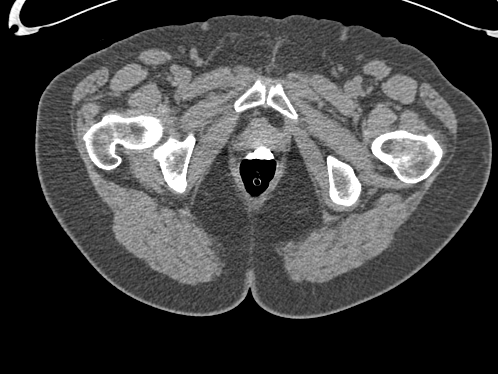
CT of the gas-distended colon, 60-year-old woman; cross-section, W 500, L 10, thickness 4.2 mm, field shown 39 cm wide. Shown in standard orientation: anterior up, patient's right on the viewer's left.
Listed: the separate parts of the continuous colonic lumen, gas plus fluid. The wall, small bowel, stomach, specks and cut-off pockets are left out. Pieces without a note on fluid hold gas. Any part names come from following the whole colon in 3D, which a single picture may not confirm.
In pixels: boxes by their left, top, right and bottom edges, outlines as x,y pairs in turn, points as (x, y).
Patient prone (lying on the front): fluid settles along the front wall.
The slice lies about 16 cm below the iliac crests. One piece of colon lumen.
1. Rectum, near the midline: outline (260,148,264,148,270,152,272,160,275,163,274,169,266,187,257,193,252,193,246,187,240,168,242,162,250,154); 2.5 cm wide; 25% of it is fluid, contrast-tagged, about 1660 HU, up to 11 mm deep, fluid at (l=246, t=148, r=272, b=161).
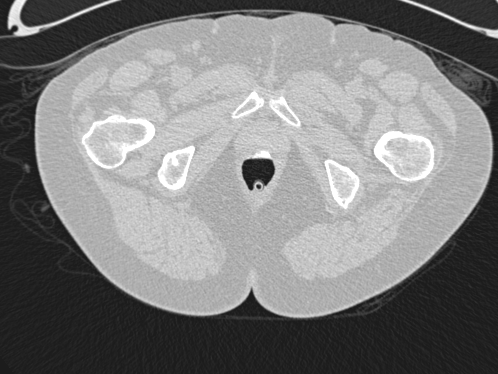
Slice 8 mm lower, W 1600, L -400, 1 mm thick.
The open lumen of the colon shows in one place.
1. Rectum, near the midline: (l=242, t=151, r=273, b=189); 2.0 cm wide; 15% of it is fluid, tagged (470 HU), up to 7 mm deep, fluid at (l=248, t=151, r=270, b=159).
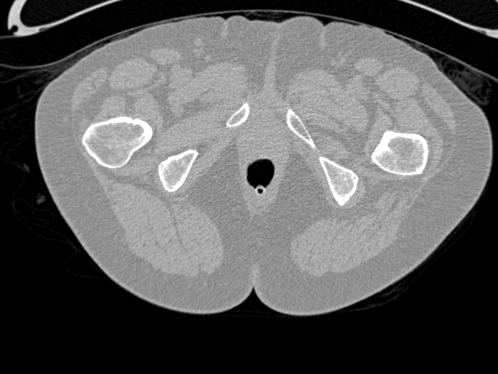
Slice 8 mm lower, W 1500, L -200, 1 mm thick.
The open lumen of the colon shows in one place.
1. Rectum, near the midline: (l=247, t=159, r=273, b=187); 1.8 cm wide.